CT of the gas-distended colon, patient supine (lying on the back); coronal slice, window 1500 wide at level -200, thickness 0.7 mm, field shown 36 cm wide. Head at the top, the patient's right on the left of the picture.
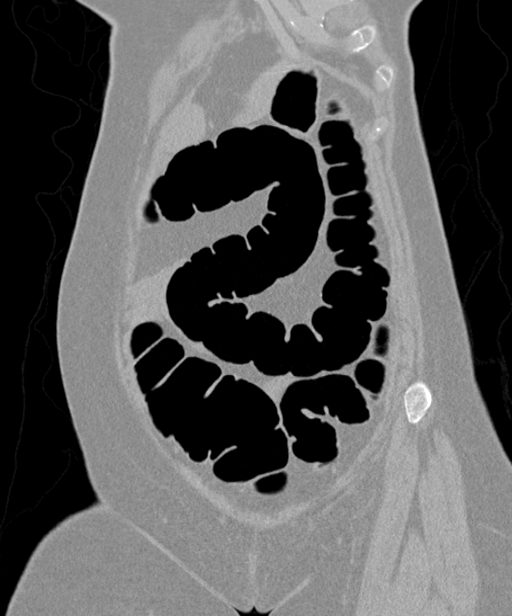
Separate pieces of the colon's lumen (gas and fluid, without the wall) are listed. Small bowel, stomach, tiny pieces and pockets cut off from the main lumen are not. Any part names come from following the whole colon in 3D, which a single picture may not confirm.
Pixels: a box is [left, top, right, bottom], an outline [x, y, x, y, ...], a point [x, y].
The open lumen of the colon shows in 8 places.
1. Colon, on the patient's right: outline [150, 322, 156, 324, 160, 328, 161, 335, 135, 357, 131, 345, 132, 334, 140, 324]; 1.6 cm wide; filled with gas.
2. Colon, on the patient's right: outline [166, 338, 175, 340, 183, 355, 150, 390, 161, 386, 189, 357, 219, 368, 219, 375, 202, 395, 204, 399, 227, 375, 236, 382, 243, 380, 255, 385, 276, 409, 278, 420, 273, 429, 280, 429, 286, 438, 287, 460, 283, 466, 246, 480, 227, 481, 216, 475, 214, 465, 236, 449, 235, 444, 225, 447, 214, 458, 209, 448, 206, 456, 196, 461, 173, 434, 162, 433, 149, 410, 135, 365]; 4.5 cm wide; no fluid.
3. Colon, on the patient's right: [146, 200, 157, 220]; 0.7 cm wide; gas only.
4. Colon, across the midline: outline [331, 120, 346, 123, 359, 146, 363, 190, 370, 198, 366, 223, 373, 231, 367, 243, 376, 250, 372, 260, 388, 276, 380, 287, 386, 292, 384, 312, 365, 320, 367, 344, 335, 370, 267, 374, 253, 359, 223, 359, 172, 319, 168, 285, 194, 253, 209, 248, 215, 255, 215, 242, 239, 235, 249, 251, 253, 227, 269, 234, 262, 222, 277, 214, 268, 202, 280, 182, 213, 210, 200, 211, 192, 202, 193, 213, 184, 220, 168, 219, 152, 188, 177, 153, 207, 141, 216, 149, 219, 135, 232, 128, 273, 126, 307, 143, 324, 196, 309, 255, 259, 292, 238, 296, 232, 290, 232, 297, 225, 297, 218, 291, 206, 304, 241, 303, 246, 320, 259, 312, 273, 316, 283, 325, 286, 343, 297, 324, 321, 342, 312, 318, 322, 306, 333, 308, 323, 300, 327, 280, 340, 270, 363, 273, 360, 265, 339, 265, 336, 256, 344, 249, 333, 250, 327, 240, 330, 222, 356, 216, 336, 214, 336, 200, 360, 192, 333, 194, 329, 186, 328, 171, 349, 163, 324, 157, 332, 145, 323, 145, 319, 132]; 4.3 cm wide; filled with gas.
5. Colon, near the midline: [256, 473, 285, 492]; 1.2 cm wide; filled with gas.
6. Colon, on the patient's left: outline [328, 375, 350, 378, 365, 403, 368, 417, 347, 422, 340, 420, 336, 413, 332, 416, 326, 404, 322, 407, 324, 413, 302, 407, 299, 410, 305, 417, 319, 419, 334, 429, 336, 448, 331, 460, 306, 461, 293, 451, 297, 438, 289, 435, 280, 404, 290, 385]; 2.7 cm wide; gas-filled, no fluid.
7. Colon, on the patient's left: [355, 359, 383, 392]; 1.9 cm wide; gas only.
8. Colon, on the patient's left: [377, 328, 386, 353]; 0.6 cm wide; filled with gas.